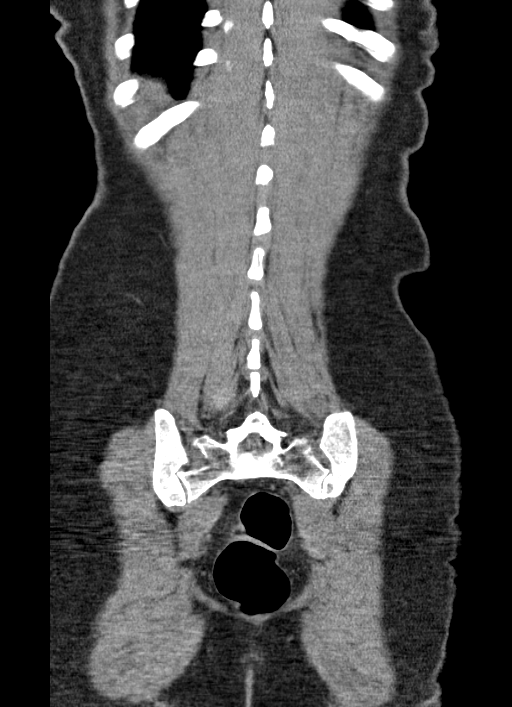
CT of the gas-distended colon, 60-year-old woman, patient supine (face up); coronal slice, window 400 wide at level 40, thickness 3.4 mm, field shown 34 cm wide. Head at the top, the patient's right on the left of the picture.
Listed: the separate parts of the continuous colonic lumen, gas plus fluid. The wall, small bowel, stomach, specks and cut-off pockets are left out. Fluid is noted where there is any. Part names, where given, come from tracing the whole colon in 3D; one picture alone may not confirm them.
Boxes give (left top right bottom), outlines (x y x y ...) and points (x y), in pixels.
2 separate pieces of colon lumen.
1. Rectum, near the midline: (215 543 287 611); 3.8 cm wide.
2. Upper rectum or lowest sigmoid colon, near the midline: (242 494 289 548); 2.7 cm wide.